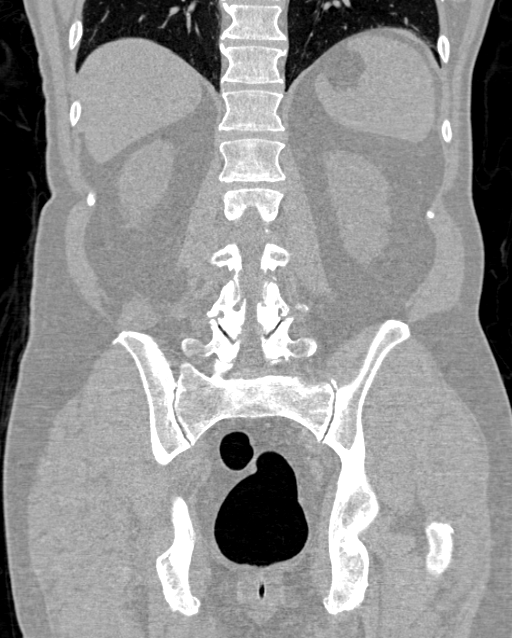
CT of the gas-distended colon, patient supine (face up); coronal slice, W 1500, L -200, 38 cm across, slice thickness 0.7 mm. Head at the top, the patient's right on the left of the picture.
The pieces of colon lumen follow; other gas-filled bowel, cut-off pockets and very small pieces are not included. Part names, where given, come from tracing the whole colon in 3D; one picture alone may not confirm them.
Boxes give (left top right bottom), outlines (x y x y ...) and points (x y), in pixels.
2 separate pieces of colon lumen.
1. Colon, near the midline: (215 452 307 565); 6.2 cm wide; no fluid.
2. Colon, near the midline: (220 432 252 469); 2.2 cm wide; gas-filled, no fluid.